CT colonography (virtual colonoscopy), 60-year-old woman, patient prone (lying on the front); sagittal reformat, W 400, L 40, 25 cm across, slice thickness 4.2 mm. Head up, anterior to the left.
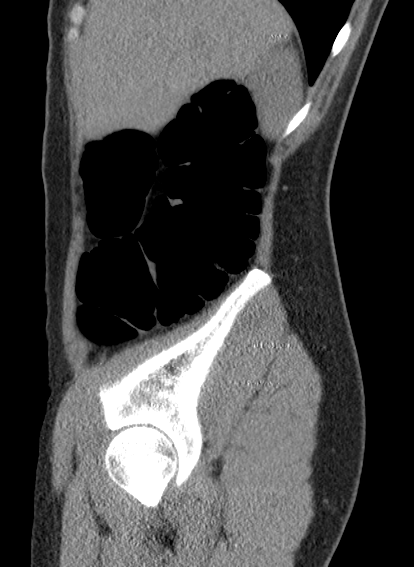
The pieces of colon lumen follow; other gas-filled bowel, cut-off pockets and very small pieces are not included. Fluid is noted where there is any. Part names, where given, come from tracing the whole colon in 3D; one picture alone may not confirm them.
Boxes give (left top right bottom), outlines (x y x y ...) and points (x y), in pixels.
The plane lies 8 cm right of the midline. The open lumen of the colon shows in 4 places.
1. Stretch from the right colic (hepatic) flexure to the cecum: outline (220 83 231 84 222 93 226 97 244 89 252 105 252 132 233 143 243 147 257 136 264 148 262 183 239 187 258 195 258 210 242 212 256 219 256 234 245 237 252 244 245 263 231 271 212 260 225 276 217 293 207 298 196 291 192 295 200 305 180 314 174 310 176 318 165 323 157 305 146 312 152 323 139 326 83 301 78 284 85 253 92 256 102 241 122 243 127 236 167 301 160 264 137 231 159 197 171 209 187 203 168 194 165 176 194 161 167 164 160 139 173 121 187 126 179 118 184 107 202 116 197 97); 4.1 cm wide.
2. Transverse colon: (82 139 155 235); 3.8 cm wide.
3. Cecum: outline (85 308 104 312 112 318 119 320 134 333 126 335 125 337 120 337 118 335 114 338 106 338 92 333 87 330 82 322 82 311); 1.4 cm wide.
4. Transverse colon near the right colic (hepatic) flexure: (121 133 150 144); 0.5 cm wide.